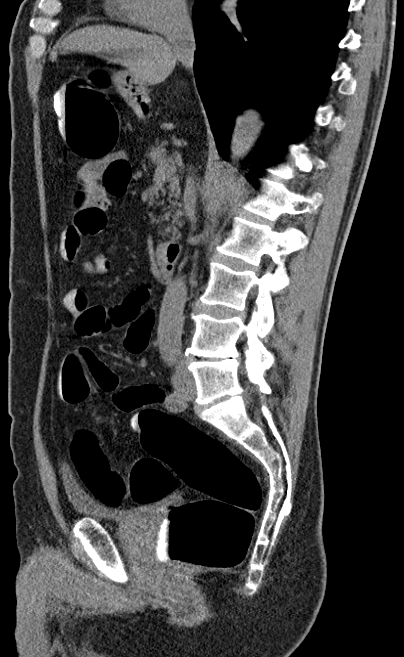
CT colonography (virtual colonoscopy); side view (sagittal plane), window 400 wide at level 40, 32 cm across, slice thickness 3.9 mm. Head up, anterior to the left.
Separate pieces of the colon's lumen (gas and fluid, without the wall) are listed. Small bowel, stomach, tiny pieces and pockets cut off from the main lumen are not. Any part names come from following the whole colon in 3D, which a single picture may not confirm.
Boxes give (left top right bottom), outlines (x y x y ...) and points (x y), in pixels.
Patient prone (lying on the front): fluid settles along the front wall.
The plane lies 2 cm right of the midline. 6 separate pieces of colon lumen.
1. Colon: (53 84 117 157); 4.4 cm wide; about 15% fluid, near 170 HU, up to 12 mm deep, fluid at (53 84 67 139).
2. Colon: (59 358 87 401); 2.1 cm wide; 5% of it is fluid, up to 4 mm deep, fluid at (59 381 63 395).
3. Colon: outline (81 434 92 436 95 446 104 459 107 471 117 477 121 483 122 491 114 504 104 500 88 485 76 464 73 447); 2.1 cm wide; gas-filled, no fluid.
4. Colon: outline (146 410 182 421 223 447 253 476 259 492 256 507 238 505 194 487 168 462 148 451 142 442 143 428 131 425 134 415); 3.8 cm wide; under 5% fluid, about 160 HU, up to 8 mm deep, fluid at (131 414 140 428).
5. Colon: (131 459 175 501); 2.9 cm wide; no fluid.
6. Rectum: (157 501 252 565); 4.9 cm wide; 10% of it is fluid, tagged (330 HU), up to 13 mm deep, fluid at (157 518 172 559).